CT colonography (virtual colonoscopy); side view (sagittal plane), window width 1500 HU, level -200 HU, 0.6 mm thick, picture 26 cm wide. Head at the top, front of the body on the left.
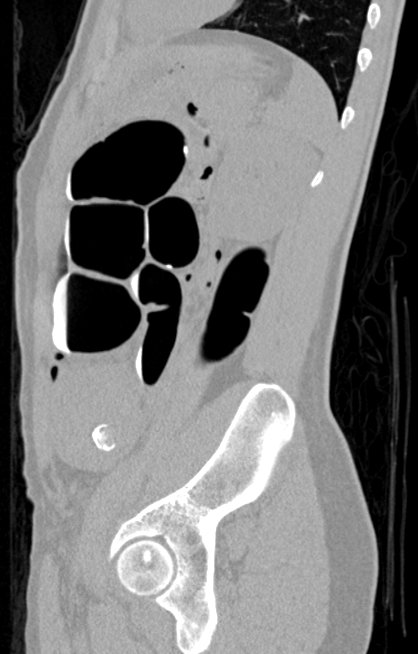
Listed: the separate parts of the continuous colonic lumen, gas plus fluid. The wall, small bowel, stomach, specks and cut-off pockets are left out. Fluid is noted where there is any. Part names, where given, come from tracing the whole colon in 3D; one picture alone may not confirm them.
Positions are pixels; a box gives two corners and an outline is an SVG path.
Patient prone: fluid settles along the front wall.
The plane lies 5 cm left of the midline. The open lumen of the colon shows in 6 places.
1. Colon: x1=52 y1=275 x2=140 y2=353; 4.3 cm wide; fluid fills about 20%, tagged bright, near 750 HU, up to 12 mm deep, fluid at x1=52 y1=275 x2=71 y2=353.
2. Colon: x1=65 y1=205 x2=144 y2=278; 4.1 cm wide; fluid fills about 5%, tagged bright, near 470 HU, up to 4 mm deep, fluid at x1=65 y1=221 x2=71 y2=255.
3. Colon: x1=66 y1=121 x2=184 y2=204; 4.7 cm wide; a little fluid, tagged bright, near 550 HU, up to 6 mm deep, fluid at x1=66 y1=175 x2=74 y2=199.
4. Colon: outline M147 265L172 274L180 290L174 341L153 383H146L144 377L139 376L136 360L149 328V313L164 311L170 305L154 301L143 303L134 293L132 278Z; 2.1 cm wide; fluid fills about 10%, contrast-tagged, about 760 HU, up to 6 mm deep, fluid at x1=131 y1=274 x2=139 y2=293 and x1=136 y1=350 x2=142 y2=376.
5. Colon: x1=149 y1=197 x2=198 y2=267; 2.9 cm wide.
6. Colon: outline M247 249H259L267 265V276L255 306L251 311L241 312L249 322L247 331L239 344L223 357L205 358L204 337L221 279L231 261Z; 2.5 cm wide.